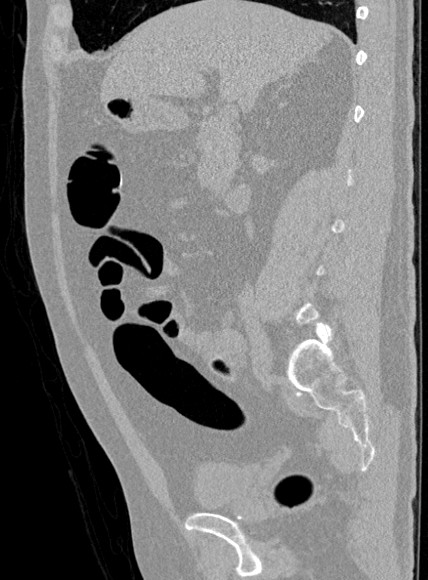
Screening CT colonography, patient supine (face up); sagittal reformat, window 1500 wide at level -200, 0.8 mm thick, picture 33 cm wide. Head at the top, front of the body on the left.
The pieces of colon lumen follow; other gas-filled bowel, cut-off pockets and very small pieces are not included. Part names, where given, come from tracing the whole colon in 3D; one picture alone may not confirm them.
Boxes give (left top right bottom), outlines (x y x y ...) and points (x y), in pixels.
The plane lies 4 cm right of the midline. Colon lumen: 3 pieces.
1. Transverse colon: (67 151 119 228); 3.4 cm wide; gas-filled, no fluid.
2. Sigmoid colon: outline (125 324 153 328 175 358 192 366 236 404 242 422 232 428 209 426 154 397 117 359 114 333); 3.7 cm wide; no fluid.
3. Rectum: (275 475 311 506); 2.1 cm wide; gas-filled, no fluid.